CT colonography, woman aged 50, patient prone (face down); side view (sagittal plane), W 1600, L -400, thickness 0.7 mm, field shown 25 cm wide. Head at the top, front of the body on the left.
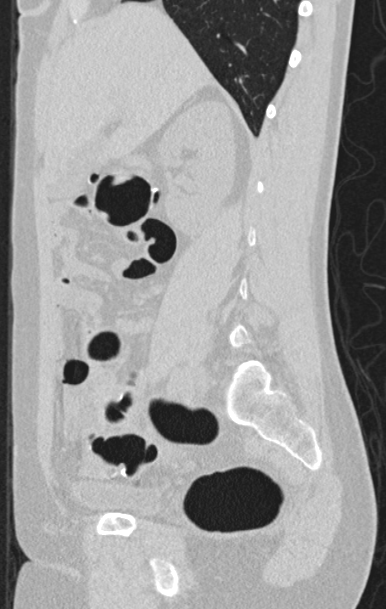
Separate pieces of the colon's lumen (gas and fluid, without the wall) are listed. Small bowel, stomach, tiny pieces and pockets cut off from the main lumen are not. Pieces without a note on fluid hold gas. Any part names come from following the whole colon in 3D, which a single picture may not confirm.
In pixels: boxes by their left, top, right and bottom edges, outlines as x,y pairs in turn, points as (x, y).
The plane lies 4 cm right of the midline. 6 separate pieces of colon lumen.
| Part | Place | Width |
| --- | --- | --- |
| cecum | (l=89, t=332, r=118, b=359) | 1.6 cm |
| sigmoid colon | outline (125,435,135,435,141,438,144,441,145,453,151,445,155,447,156,451,152,460,142,460,130,474,126,472,127,467,124,462,114,463,108,461,93,450,93,442,98,438,106,441,115,436,121,438) | 1.9 cm |
| transverse colon near the hepatic flexure | (l=96, t=176, r=149, b=225) | 2.5 cm |
| cecum | (l=107, t=396, r=130, b=420) | 0.9 cm |
| sigmoid colon | (l=150, t=401, r=217, b=443) | 2.3 cm |
| rectum | (l=184, t=468, r=281, b=531) | 4.0 cm |